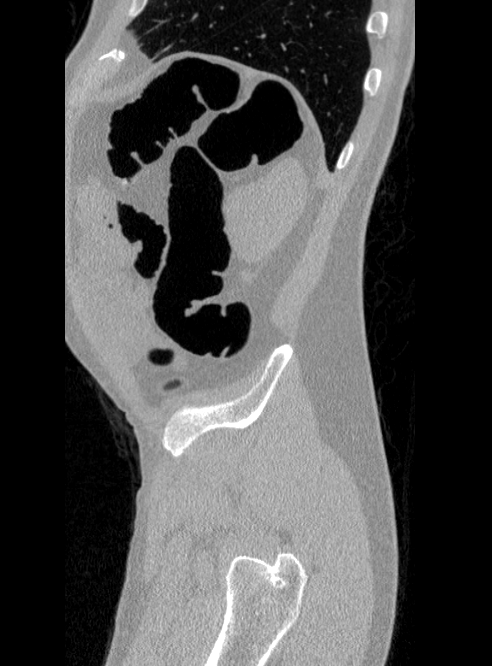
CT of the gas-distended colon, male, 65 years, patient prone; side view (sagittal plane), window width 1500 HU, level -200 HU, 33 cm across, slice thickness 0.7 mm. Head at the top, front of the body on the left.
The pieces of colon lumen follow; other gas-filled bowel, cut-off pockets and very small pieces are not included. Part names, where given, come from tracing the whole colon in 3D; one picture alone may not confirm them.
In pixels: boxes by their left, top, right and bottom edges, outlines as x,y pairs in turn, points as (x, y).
The plane lies 13 cm left of the midline. 3 separate pieces of colon lumen.
1. Left colic (splenic) flexure running into the transverse colon: outline (187,58,234,72,238,78,234,100,220,109,211,109,194,83,191,92,205,110,180,135,169,125,167,130,172,137,167,137,165,145,157,139,153,142,161,153,150,162,145,163,136,150,130,151,129,156,138,165,136,171,130,176,116,175,108,153,115,148,109,136,114,112,139,100,144,90,175,61); 3.3 cm wide; gas-filled, no fluid.
2. Descending colon: outline (182,147,195,149,220,183,221,230,229,247,224,268,210,271,221,279,219,292,190,300,183,316,190,317,203,306,218,305,219,315,226,317,227,306,242,303,249,318,245,340,227,355,229,345,218,355,211,351,199,354,183,347,160,327,155,317,154,295,172,240,171,167); 3.6 cm wide; filled with gas.
3. Descending colon: outline (266,81,279,83,290,94,302,126,299,136,267,162,260,164,253,152,241,168,219,168,203,152,199,138,219,114,239,110,256,87); 4.0 cm wide; gas only.